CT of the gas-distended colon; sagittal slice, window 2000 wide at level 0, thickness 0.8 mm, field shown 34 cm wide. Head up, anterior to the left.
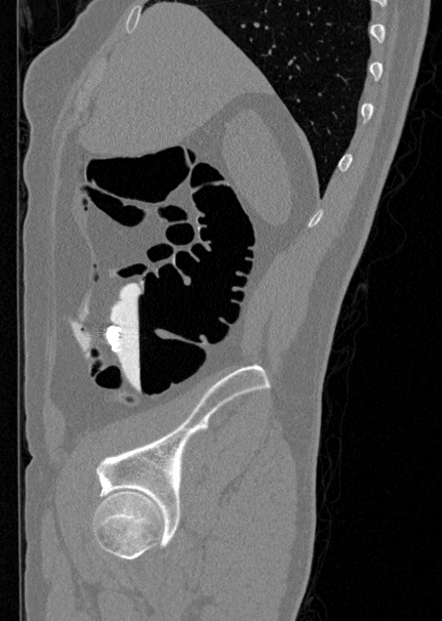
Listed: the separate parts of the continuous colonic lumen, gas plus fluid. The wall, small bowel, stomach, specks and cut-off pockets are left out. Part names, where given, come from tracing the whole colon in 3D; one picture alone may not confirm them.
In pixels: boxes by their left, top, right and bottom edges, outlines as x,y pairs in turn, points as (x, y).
Patient prone: fluid settles along the anterior wall.
The plane lies 9 cm right of the midline. Colon lumen: 3 pieces.
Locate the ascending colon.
Stretch from the ascending colon to the cecum, outline (207,184,229,187,251,224,253,244,246,248,252,257,243,257,250,269,236,270,246,281,230,288,242,292,241,300,229,300,238,304,237,317,232,323,217,318,228,327,216,342,203,333,195,341,154,328,163,340,198,346,204,360,187,377,148,394,129,381,108,342,111,308,123,287,149,273,158,279,168,263,185,286,191,284,176,255,187,252,199,262,194,245,212,250,212,241,201,238,207,224,198,219,206,214,193,198), 4.2 cm wide, fluid fills about 15%, tagged bright, near 760 HU, up to 31 mm deep, fluid at (l=106, t=278, r=145, b=390); outline (200,163,207,164,215,169,223,178,206,181,192,187,192,172,195,166), 1.5 cm wide, filled with gas.
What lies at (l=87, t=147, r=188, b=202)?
Transverse colon running into the right colic (hepatic) flexure, 3.6 cm wide, filled with gas.